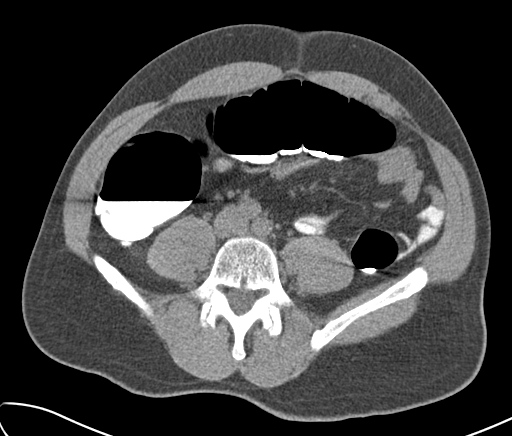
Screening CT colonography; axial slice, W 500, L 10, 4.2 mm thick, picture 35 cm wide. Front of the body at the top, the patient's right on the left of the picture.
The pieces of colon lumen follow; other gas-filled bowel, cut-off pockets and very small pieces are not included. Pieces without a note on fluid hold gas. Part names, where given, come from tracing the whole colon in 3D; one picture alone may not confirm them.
Boxes give (left top right bottom), outlines (x y x y ...) and points (x y), in pixels.
Patient supine (face up): fluid settles along the back wall.
Height: about 1 cm below the top of the iliac crests. Colon lumen: 3 pieces.
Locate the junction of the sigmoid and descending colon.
On the patient's left, (352 230 395 267), 2.4 cm wide, gas, with bright residue at its wall.
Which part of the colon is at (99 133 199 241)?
Ascending colon near the cecum, 5.5 cm wide, 30% of it is fluid, tagged (940 HU), up to 31 mm deep, fluid at (99 197 190 241).
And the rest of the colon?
Transverse colon, on the patient's left, (216 81 393 162), 4.7 cm wide, about 5% fluid, tagged (1020 HU), fluid at outline (301 145 311 150 319 150 329 154 344 155 344 157 340 159 335 159 327 156 314 155 307 151 300 151 295 153 279 154 272 160 267 162 255 162 247 159 241 159 233 155 270 154 278 149 295 149).